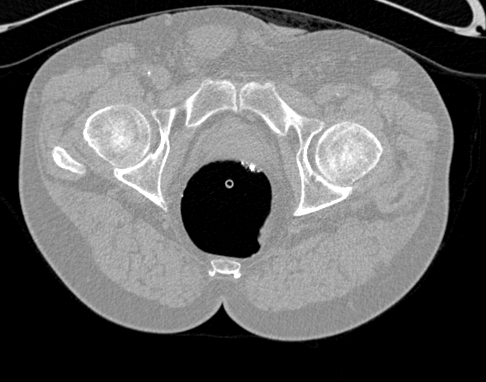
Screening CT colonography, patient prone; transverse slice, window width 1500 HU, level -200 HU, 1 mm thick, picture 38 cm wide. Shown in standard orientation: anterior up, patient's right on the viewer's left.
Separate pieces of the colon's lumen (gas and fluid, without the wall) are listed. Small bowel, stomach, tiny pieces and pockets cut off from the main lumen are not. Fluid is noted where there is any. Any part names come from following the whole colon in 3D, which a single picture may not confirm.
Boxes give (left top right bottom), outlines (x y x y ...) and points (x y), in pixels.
Height: about 15 cm below the top of the iliac crests. The open lumen of the colon shows in one place.
1. Rectum, near the midline: (181 161 270 257); 6.5 cm wide; gas-filled; some tagged residue lies along the wall.